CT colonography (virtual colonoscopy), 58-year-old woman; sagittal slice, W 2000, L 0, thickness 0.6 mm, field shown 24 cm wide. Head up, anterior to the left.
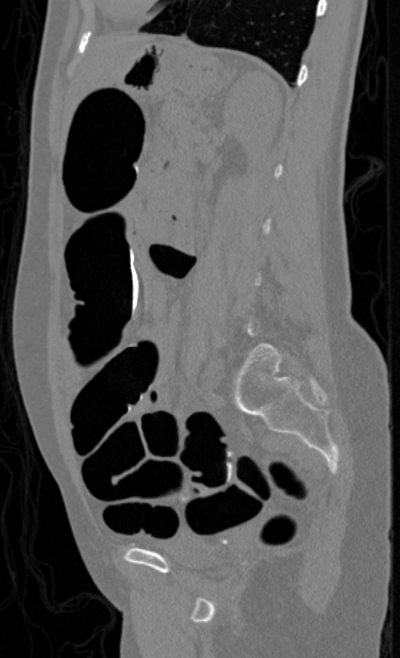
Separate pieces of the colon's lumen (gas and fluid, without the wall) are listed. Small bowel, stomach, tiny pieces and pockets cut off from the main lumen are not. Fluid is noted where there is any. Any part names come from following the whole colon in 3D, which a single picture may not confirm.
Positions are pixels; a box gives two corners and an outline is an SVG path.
Position: supine, as the fluid layers on the posterior side.
The plane lies 3 cm left of the midline. 6 separate pieces of colon lumen.
Loop of colon at x1=63 y1=88 x2=144 y2=212: 4.4 cm wide. Loop of colon at x1=65 y1=213 x2=137 y2=364: 4.1 cm wide, 5% of it is fluid, tagged bright, near 1400 HU, up to 5 mm deep, fluid at x1=129 y1=247 x2=137 y2=313. Loop of colon at outline M140 341H149L156 349L152 380L134 404L127 402L125 413L81 455L72 434L71 411L76 398L108 362L125 349L136 348Z: 2.8 cm wide. Loop of colon at x1=180 y1=412 x2=230 y2=486: 2.2 cm wide, under 5% fluid, contrast-tagged, about 600 HU, up to 4 mm deep, fluid at x1=225 y1=462 x2=230 y2=480. Loop of colon at x1=262 y1=517 x2=293 y2=543: 1.5 cm wide. Loop of colon at outline M274 464H280L284 466L293 475L294 480L300 483L303 491L301 497H297L294 494H289L284 488L277 485L270 471L271 466Z: 1.1 cm wide.